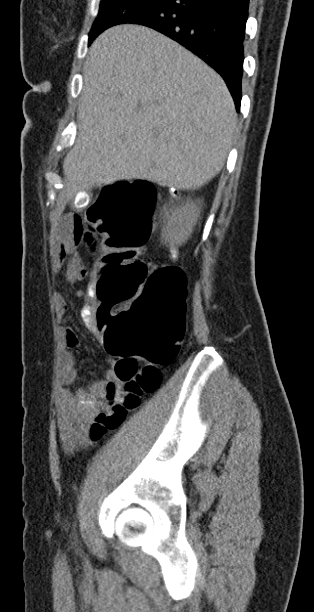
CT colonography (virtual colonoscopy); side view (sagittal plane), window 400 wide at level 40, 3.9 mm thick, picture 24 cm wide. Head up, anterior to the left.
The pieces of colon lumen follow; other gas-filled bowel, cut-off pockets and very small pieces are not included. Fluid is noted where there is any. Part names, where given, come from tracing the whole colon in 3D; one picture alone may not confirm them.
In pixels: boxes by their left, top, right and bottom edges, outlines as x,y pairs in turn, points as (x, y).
The fluid lies against the front wall of the bowel, so the patient is prone.
The plane lies 8 cm right of the midline. 3 separate pieces of colon lumen.
1. Cecum near the ascending colon: (l=80, t=263, r=185, b=362); 4.3 cm wide; fluid fills about 10%, untagged (60 HU), fluid at (l=80, t=275, r=107, b=342).
2. Hepatic flexure running into the ascending colon: (l=88, t=181, r=154, b=245); 3.4 cm wide.
3. Ascending colon near the cecum: (l=104, t=252, r=133, b=259); 0.4 cm wide.